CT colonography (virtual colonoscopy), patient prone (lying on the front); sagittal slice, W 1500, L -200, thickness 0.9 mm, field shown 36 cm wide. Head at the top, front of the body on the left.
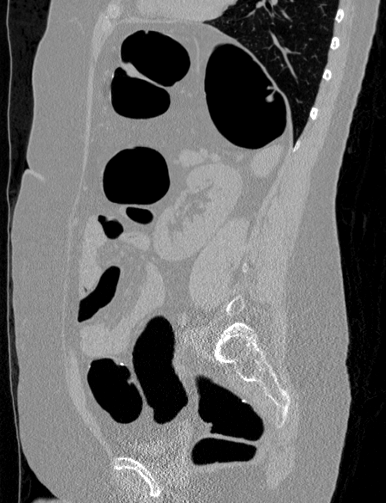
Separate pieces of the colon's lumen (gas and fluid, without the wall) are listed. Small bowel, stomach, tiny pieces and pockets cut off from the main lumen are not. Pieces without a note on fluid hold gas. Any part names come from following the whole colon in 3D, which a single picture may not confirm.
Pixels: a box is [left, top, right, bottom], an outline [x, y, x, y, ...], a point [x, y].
The plane lies 4 cm left of the midline. The open lumen of the colon shows in 9 places.
Colonic loop at outline [110, 267, 117, 267, 119, 270, 113, 296, 107, 303, 99, 307, 88, 318, 79, 321, 78, 317, 81, 301, 96, 289, 103, 273]: 1.7 cm wide. Colonic loop at [88, 359, 141, 422]: 3.5 cm wide. Colonic loop at [103, 147, 169, 204]: 5.2 cm wide. Colonic loop at [111, 68, 169, 118]: 3.7 cm wide. Colonic loop at [121, 31, 189, 85]: 4.2 cm wide. Colonic loop at outline [155, 317, 162, 317, 171, 327, 173, 350, 170, 364, 187, 398, 185, 405, 171, 419, 162, 423, 154, 419, 154, 408, 147, 401, 133, 363, 136, 342]: 3.6 cm wide. Rectum at [192, 439, 255, 463]: 2.2 cm wide. Colonic loop at outline [200, 377, 229, 391, 241, 402, 249, 405, 262, 423, 262, 431, 258, 438, 248, 439, 211, 431, 212, 422, 204, 420, 198, 410, 201, 397, 198, 390]: 3.5 cm wide. Colonic loop at [205, 44, 285, 148]: 5.6 cm wide.